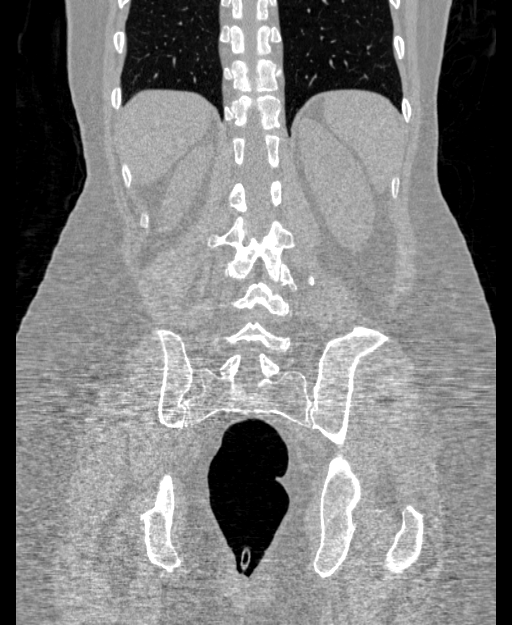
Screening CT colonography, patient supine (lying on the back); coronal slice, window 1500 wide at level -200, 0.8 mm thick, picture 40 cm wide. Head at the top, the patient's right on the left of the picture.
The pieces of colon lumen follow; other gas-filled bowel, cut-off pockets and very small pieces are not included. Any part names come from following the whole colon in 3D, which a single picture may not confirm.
Boxes give (left top right bottom), outlines (x y x y ...) and points (x y), in pixels.
One piece of colon lumen.
1. Rectum near the sigmoid colon, near the midline: (208 419 288 575); 5.5 cm wide; filled with gas.